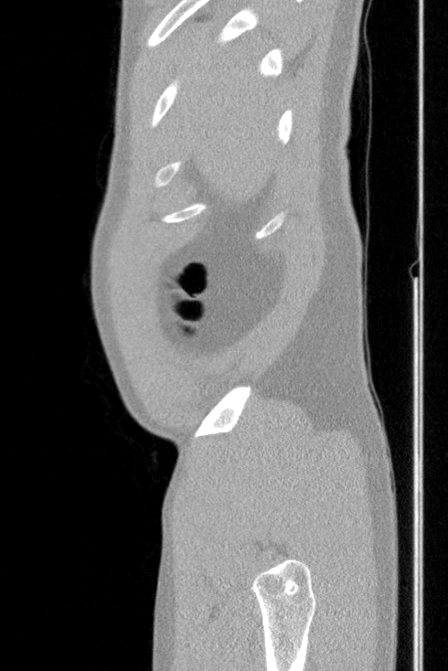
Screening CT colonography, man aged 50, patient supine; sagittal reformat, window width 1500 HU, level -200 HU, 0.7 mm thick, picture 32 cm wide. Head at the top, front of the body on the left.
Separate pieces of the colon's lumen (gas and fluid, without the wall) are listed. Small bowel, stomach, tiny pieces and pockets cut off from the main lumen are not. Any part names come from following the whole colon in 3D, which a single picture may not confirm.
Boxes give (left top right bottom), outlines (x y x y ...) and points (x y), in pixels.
The plane lies 13 cm right of the midline. 2 separate pieces of colon lumen.
| Part | Place | Width | Content |
| --- | --- | --- | --- |
| ascending colon | (178 301 200 319) | 1.3 cm | gas-filled, no fluid |
| ascending colon | (179 264 205 295) | 1.6 cm | no fluid |